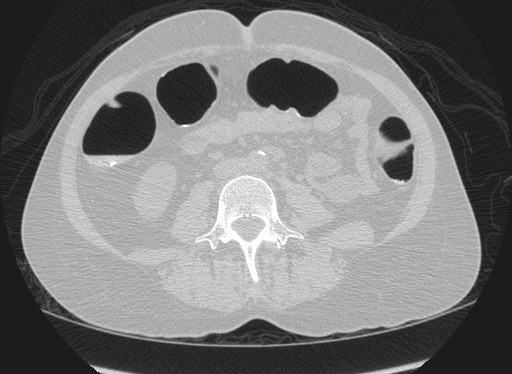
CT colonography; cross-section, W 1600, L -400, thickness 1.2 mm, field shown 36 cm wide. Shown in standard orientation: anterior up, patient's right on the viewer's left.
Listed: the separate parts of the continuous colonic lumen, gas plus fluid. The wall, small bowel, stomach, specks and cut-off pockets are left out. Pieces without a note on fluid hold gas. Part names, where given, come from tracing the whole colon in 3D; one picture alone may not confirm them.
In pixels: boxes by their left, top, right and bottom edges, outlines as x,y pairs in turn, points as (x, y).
The fluid lies against the posterior wall of the bowel, so the patient is supine (face up).
Level: about 2 cm above the top of the iliac crests. Colon lumen: 5 pieces.
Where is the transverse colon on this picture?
On the patient's right, (l=157, t=63, r=215, b=123), 3.6 cm wide; on the patient's left, (l=248, t=59, r=337, b=116), 3.2 cm wide.
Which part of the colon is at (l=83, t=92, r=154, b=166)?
Cecum near the ascending colon, 3.8 cm wide, fluid fills about 15%, untagged (80 HU), up to 11 mm deep, fluid at (l=83, t=152, r=132, b=166).
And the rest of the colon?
Descending colon, on the patient's left, (l=381, t=117, r=409, b=140), 1.4 cm wide.
Descending colon, on the patient's left, outline (410,146,412,146,410,176,406,179,397,177,394,178,390,176,384,168,385,163,390,160,394,160,404,154,406,155,406,153,410,150,408,149), 1.5 cm wide.